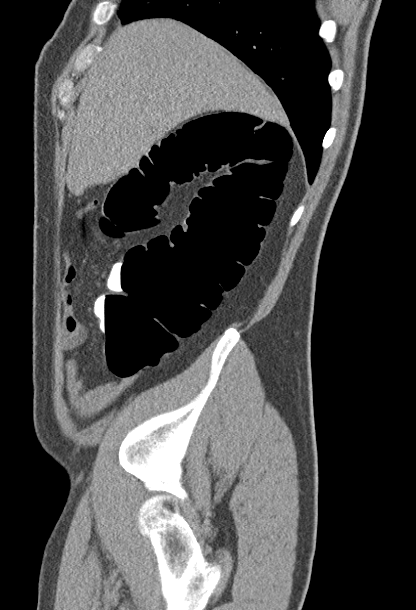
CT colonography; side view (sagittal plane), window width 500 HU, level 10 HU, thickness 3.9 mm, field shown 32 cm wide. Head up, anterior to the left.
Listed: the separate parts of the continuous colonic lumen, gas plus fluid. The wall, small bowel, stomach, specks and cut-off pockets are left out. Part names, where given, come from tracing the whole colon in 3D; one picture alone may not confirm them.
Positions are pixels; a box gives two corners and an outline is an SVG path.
The fluid lies against the front wall of the bowel, so the patient is prone (lying on the front).
The plane lies 11 cm right of the midline. Colon lumen: 3 pieces.
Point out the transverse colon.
x1=102 y1=221 x2=120 y2=234, 0.7 cm wide, no fluid; transverse colon running into the right colic (hepatic) flexure, outline M221 114H242L260 120L251 127L253 133L267 123L284 129L290 141L288 159L245 157L232 164L230 160L220 163L213 170L204 162L203 169L197 174L191 171L188 180L167 181L163 198L151 206L155 213L151 224L125 230L105 212L110 191L131 171L135 169L148 180L141 166L144 158L157 169L150 155L154 146L161 149L163 140L171 135L175 140L187 124Z, 3.8 cm wide, no fluid.
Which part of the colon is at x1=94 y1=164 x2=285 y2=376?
Stretch from the ascending colon to the cecum, 5.5 cm wide, about 5% fluid, contrast-tagged, about 560 HU, up to 14 mm deep, fluid at x1=107 y1=263 x2=124 y2=291 and x1=94 y1=295 x2=106 y2=333.